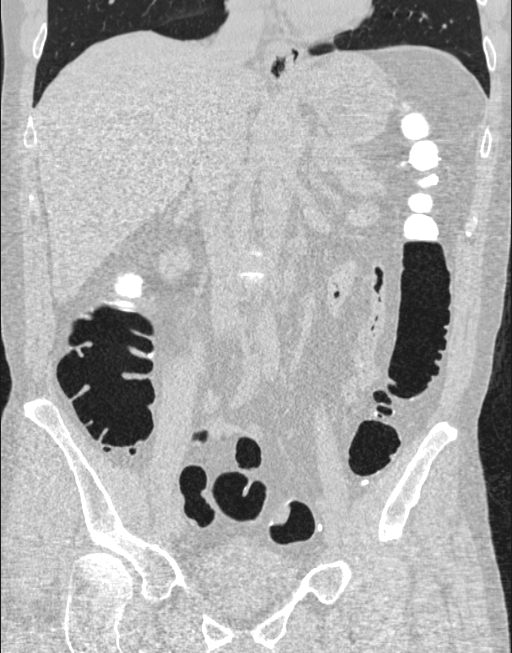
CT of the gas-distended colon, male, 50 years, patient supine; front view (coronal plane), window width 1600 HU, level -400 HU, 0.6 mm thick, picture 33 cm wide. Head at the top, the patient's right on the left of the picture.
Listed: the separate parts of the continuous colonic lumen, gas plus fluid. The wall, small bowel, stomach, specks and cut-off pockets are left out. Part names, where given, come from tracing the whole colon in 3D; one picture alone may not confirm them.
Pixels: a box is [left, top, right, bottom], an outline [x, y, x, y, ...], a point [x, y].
9 separate pieces of colon lumen.
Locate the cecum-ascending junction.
On the patient's right, [118, 277, 140, 295], 1.2 cm wide, fluid-filled, almost no gas, tagged bright, near 1940 HU.
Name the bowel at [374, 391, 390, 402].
Junction of the sigmoid and descending colon, 0.6 cm wide, gas-filled, no fluid.
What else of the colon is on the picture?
Cecum, on the patient's right, [57, 301, 153, 446], 3.2 cm wide, under 5% fluid, contrast-tagged, about 440 HU, fluid at [106, 301, 134, 312].
Sigmoid colon, near the midline, [213, 473, 264, 520], 1.8 cm wide, gas-filled, no fluid.
Sigmoid colon, near the midline, outline [292, 502, 302, 503, 308, 508, 313, 519, 312, 533, 303, 540, 282, 543, 275, 541, 271, 535, 271, 527, 283, 526, 287, 522, 290, 516, 290, 504], 1.8 cm wide, gas-filled, no fluid.
Junction of the sigmoid and descending colon, on the patient's left, [349, 421, 399, 475], 2.5 cm wide, gas-filled, no fluid.
Descending colon near the sigmoid colon, on the patient's left, [389, 196, 449, 397], 3.0 cm wide, 15% of it is fluid, tagged bright, near 1610 HU, fluid at [406, 197, 437, 242].
Descending colon running into the left colic (splenic) flexure, on the patient's left, outline [414, 112, 423, 117, 427, 126, 427, 133, 424, 139, 431, 142, 436, 151, 436, 161, 427, 169, 416, 168, 411, 163, 410, 155, 415, 140, 406, 135, 402, 128, 404, 117], 1.6 cm wide, filled with fluid, tagged bright, near 2040 HU.
Descending colon, on the patient's left, [419, 172, 437, 186], 0.8 cm wide, filled with fluid, tagged bright, near 1400 HU.